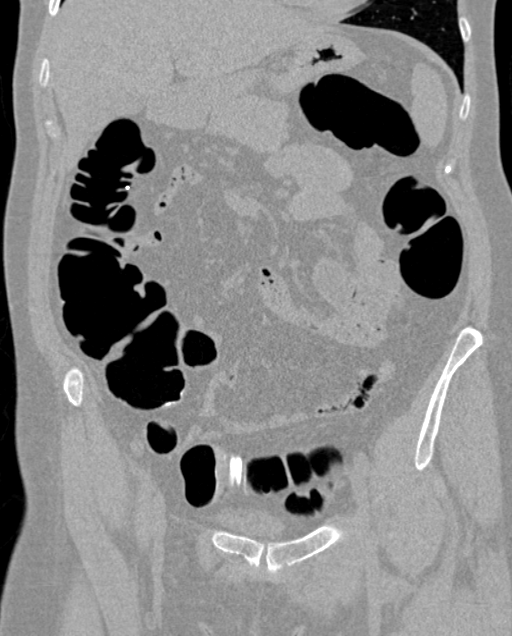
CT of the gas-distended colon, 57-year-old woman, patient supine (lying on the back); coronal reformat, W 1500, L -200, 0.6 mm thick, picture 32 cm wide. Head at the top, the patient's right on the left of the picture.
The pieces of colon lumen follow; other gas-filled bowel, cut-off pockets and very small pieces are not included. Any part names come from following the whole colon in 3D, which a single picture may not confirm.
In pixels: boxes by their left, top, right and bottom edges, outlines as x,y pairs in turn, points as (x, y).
The open lumen of the colon shows in 9 places.
1. Cecum near the ascending colon, on the patient's right: outline (76,238,93,239,113,248,119,253,114,257,122,270,127,264,137,267,141,279,132,289,141,298,146,296,147,283,156,283,163,289,165,304,139,321,132,332,147,329,163,312,173,317,177,324,173,339,177,360,161,369,181,372,183,387,177,400,145,408,133,406,111,391,107,366,124,356,132,333,113,342,97,359,82,350,81,343,86,339,83,335,73,334,67,328,59,264,65,255,82,257,91,252,69,247); 4.4 cm wide; gas only.
2. Hepatic flexure, on the patient's right: outline (120,119,136,125,140,141,154,156,147,172,137,170,140,156,121,166,121,172,131,177,121,176,119,181,129,185,117,187,115,191,126,195,104,207,105,210,114,207,108,219,122,206,131,207,133,222,125,231,115,231,107,223,83,222,71,211,73,203,91,206,88,201,71,196,73,184,86,187,76,179,77,174,92,177,87,170,79,168,80,161,88,158,90,150,97,150,96,143,105,129); 2.6 cm wide; no fluid.
3. Sigmoid colon, on the patient's right: (l=181, t=445, r=214, b=506); 2.1 cm wide; filled with gas.
4. Sigmoid colon, near the midline: (l=248, t=457, r=286, b=492); 1.9 cm wide; gas-filled, no fluid.
5. Sigmoid colon, near the midline: (l=286, t=490, r=321, b=512); 1.0 cm wide; no fluid.
6. Sigmoid colon, on the patient's left: outline (323,449,328,453,333,452,337,454,337,456,329,459,326,469,322,474,318,474,311,467,308,478,306,480,301,480,299,483,295,483,288,464,288,456,291,456,292,454,299,454,308,461,313,454,320,452); 1.2 cm wide; no fluid.
7. Splenic flexure running into the transverse colon, on the patient's left: outline (331,74,352,78,402,107,418,138,412,153,395,154,377,142,354,149,329,128,319,130,313,126,300,103,300,93,307,84,315,87,321,78); 3.6 cm wide; filled with gas.
8. Descending colon, on the patient's left: outline (407,177,411,177,416,182,412,189,434,189,442,198,445,209,441,215,430,215,414,231,403,233,401,232,403,225,399,222,394,227,388,226,383,206,394,184); 2.4 cm wide; gas only.
9. Descending colon, on the patient's left: (l=400, t=216, r=462, b=297); 3.5 cm wide; gas only.